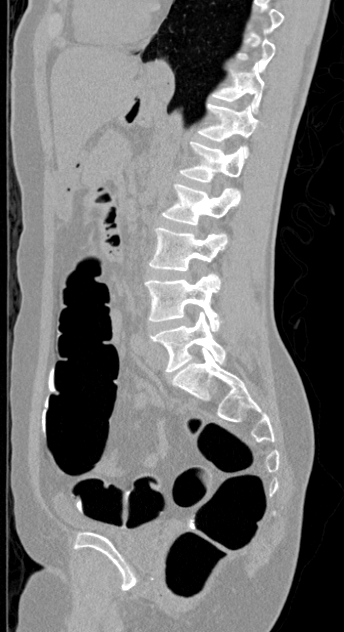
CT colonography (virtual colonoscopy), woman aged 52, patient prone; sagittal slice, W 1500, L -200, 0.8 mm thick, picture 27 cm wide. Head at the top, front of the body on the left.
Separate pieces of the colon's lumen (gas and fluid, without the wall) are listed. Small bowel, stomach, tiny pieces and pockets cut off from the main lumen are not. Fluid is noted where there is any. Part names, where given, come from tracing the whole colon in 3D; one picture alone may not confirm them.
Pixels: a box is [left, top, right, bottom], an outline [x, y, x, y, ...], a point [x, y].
The plane lies 2 cm left of the midline. 8 separate pieces of colon lumen.
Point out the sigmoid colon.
[73, 479, 121, 525], 2.5 cm wide, gas-filled; some tagged residue lies along the wall; outline [145, 477, 155, 481, 149, 479, 147, 482, 148, 486, 152, 491, 161, 495, 163, 506, 161, 510, 157, 512, 156, 516, 129, 528, 127, 521, 130, 515, 130, 494, 135, 490, 135, 481], 2.4 cm wide; [173, 469, 205, 506], 2.3 cm wide; [189, 420, 199, 431], 0.7 cm wide; outline [211, 423, 232, 434, 247, 447, 252, 459, 248, 466, 234, 471, 225, 471, 202, 453, 198, 447, 198, 439, 204, 428], 2.7 cm wide.
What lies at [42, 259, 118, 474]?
Transverse colon, 5.0 cm wide, under 5% fluid, tagged bright, near 720 HU, up to 5 mm deep, fluid at [49, 370, 57, 390] and [42, 401, 48, 433].
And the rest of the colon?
Rectum, outline [186, 533, 196, 535, 225, 553, 213, 565, 201, 588, 187, 596, 174, 592, 166, 582, 166, 561, 170, 548], 3.5 cm wide.
Rectum near the sigmoid colon, [196, 475, 266, 549], 4.1 cm wide.